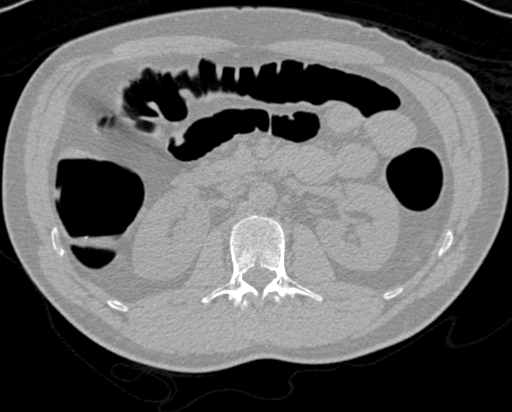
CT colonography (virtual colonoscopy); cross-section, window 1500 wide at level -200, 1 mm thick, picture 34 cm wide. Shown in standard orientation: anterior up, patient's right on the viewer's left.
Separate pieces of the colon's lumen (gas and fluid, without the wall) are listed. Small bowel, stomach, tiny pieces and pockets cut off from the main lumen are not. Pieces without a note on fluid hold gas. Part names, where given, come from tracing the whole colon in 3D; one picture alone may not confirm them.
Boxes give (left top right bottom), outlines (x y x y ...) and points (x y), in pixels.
Patient prone (face down): fluid settles along the anterior wall.
The slice lies about 8 cm above the iliac crests. Colon lumen: 4 pieces.
1. Ascending colon, on the patient's right: (56 148 143 236); 4.9 cm wide; 5% of it is fluid, untagged (50 HU), up to 9 mm deep, fluid at (58 148 94 161).
2. Ascending colon near the hepatic flexure, on the patient's right: outline (72 246 83 249 89 248 96 250 104 250 112 252 114 254 113 257 107 263 100 267 90 267 84 264 76 256 72 250); 1.2 cm wide.
3. Transverse colon, across the midline: outline (202 59 214 65 217 81 225 67 233 68 236 83 241 68 251 68 256 78 272 63 276 74 287 60 301 63 303 70 319 65 368 79 392 92 399 104 366 116 340 99 268 102 220 85 199 94 179 87 186 114 178 120 166 118 153 100 145 104 157 115 129 110 125 92 147 69 156 79 168 73 174 80 184 72 192 81); 2.5 cm wide.
4. Descending colon, on the patient's left: (387 148 441 210); 3.5 cm wide.
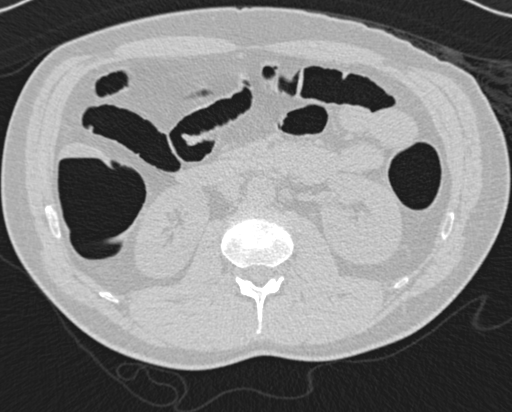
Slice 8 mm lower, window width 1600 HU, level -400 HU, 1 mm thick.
The open lumen of the colon shows in 4 places.
1. Ascending colon near the cecum, on the patient's right: (59 142 145 258); 4.8 cm wide; fluid fills about 10%, untagged (40 HU), up to 13 mm deep, fluid at (59 142 100 161).
2. Transverse colon, near the midline: (279 75 297 94); 0.6 cm wide.
3. Transverse colon, on the patient's left: outline (310 67 336 70 341 73 342 80 350 74 366 78 392 97 394 102 372 111 369 107 357 103 327 102 315 97 304 97 301 94 304 71); 2.1 cm wide.
4. Descending colon, on the patient's left: (389 143 440 208); 3.3 cm wide.
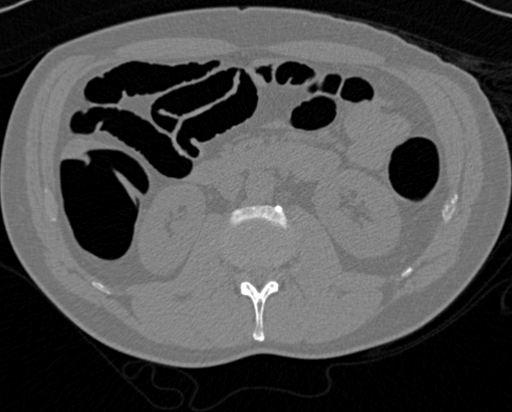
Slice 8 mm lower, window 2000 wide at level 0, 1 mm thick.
4 separate pieces of colon lumen.
1. Ascending colon near the cecum, on the patient's right: (61 150 147 258); 4.3 cm wide; almost all gas.
2. Transverse colon, on the patient's left: (322 75 340 93); 1.0 cm wide.
3. Transverse colon, on the patient's left: (341 78 372 101); 1.6 cm wide.
4. Descending colon, on the patient's left: (389 138 438 199); 3.2 cm wide.